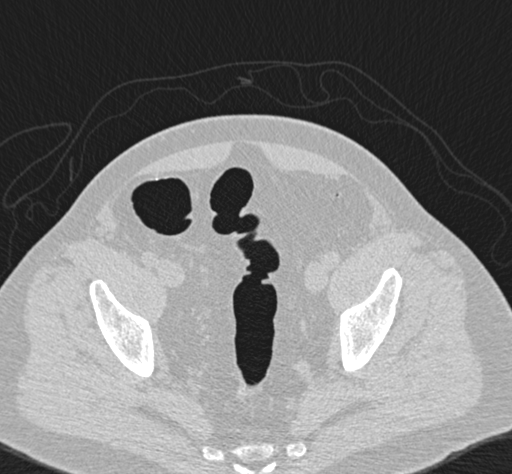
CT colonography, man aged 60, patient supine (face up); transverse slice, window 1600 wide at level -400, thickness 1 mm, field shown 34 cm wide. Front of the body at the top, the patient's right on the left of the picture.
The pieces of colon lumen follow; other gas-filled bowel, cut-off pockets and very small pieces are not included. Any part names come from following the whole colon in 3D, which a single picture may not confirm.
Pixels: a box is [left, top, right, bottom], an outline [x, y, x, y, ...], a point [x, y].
The slice lies about 10 cm below the top of the iliac crests. Colon lumen: 3 pieces.
1. Colonic loop, on the patient's right: [132, 179, 190, 234]; 3.3 cm wide; gas only.
2. Colonic loop, near the midline: [210, 168, 257, 233]; 2.4 cm wide; gas only.
3. Colonic loop, near the midline: [234, 234, 278, 384]; 2.7 cm wide; gas-filled, no fluid.